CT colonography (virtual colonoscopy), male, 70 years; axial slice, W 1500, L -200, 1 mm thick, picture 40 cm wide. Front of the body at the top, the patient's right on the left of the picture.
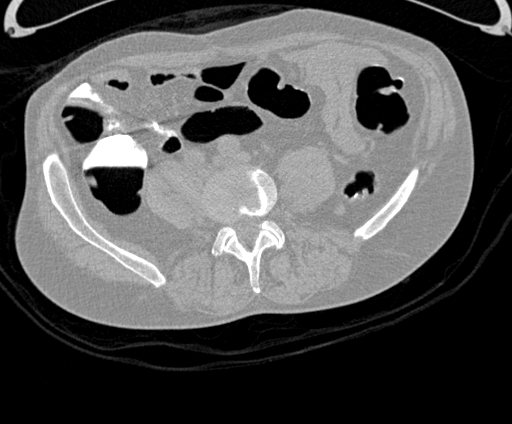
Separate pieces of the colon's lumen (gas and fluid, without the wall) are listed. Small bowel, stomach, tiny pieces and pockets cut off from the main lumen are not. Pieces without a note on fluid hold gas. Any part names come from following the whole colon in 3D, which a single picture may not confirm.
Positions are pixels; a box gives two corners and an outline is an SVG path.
The fluid lies against the anterior wall of the bowel, so the patient is prone (lying on the front).
Level: about 2 cm below the top of the iliac crests. Colon lumen: 4 pieces.
1. Cecum, on the patient's right: x1=84 y1=134 x2=144 y2=213; 4.0 cm wide; 45% of it is fluid, contrast-tagged, about 1300 HU, up to 29 mm deep, fluid at x1=84 y1=134 x2=144 y2=170.
2. Sigmoid colon, near the midline: outline M261 69L270 70L278 76L276 84L278 90L289 85L294 90L306 94L309 105L300 116L283 117L251 100L248 94L249 82Z; 2.3 cm wide.
3. Sigmoid-descending junction, on the patient's left: outline M362 172L367 173L371 176L373 175L371 176L372 191L369 192L368 188L364 186L360 190L355 191L350 196L345 192V189L347 186L355 182L356 175Z; 1.1 cm wide.
4. Sigmoid colon, on the patient's left: x1=356 y1=67 x2=408 y2=132; 2.5 cm wide; gas, with bright residue at its wall.